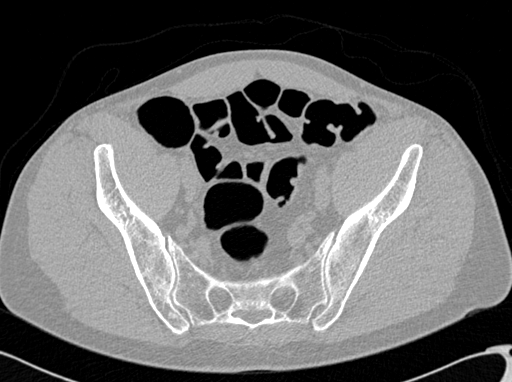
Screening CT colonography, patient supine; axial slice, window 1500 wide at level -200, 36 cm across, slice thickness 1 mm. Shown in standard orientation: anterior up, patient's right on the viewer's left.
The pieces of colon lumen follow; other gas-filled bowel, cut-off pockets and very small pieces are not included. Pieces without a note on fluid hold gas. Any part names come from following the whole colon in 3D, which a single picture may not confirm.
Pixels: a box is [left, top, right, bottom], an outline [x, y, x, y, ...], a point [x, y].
Height: about 9 cm below the iliac crests. The open lumen of the colon shows in 5 places.
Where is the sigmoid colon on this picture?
Near the midline, [204, 183, 262, 228], 2.8 cm wide; near the midline, outline [288, 158, 303, 159, 296, 163, 296, 175, 291, 176, 288, 180, 292, 187, 288, 197, 285, 198, 285, 196, 281, 194, 274, 198, 267, 190, 270, 172, 276, 163], 1.5 cm wide; on the patient's left, outline [320, 100, 328, 100, 335, 105, 348, 104, 356, 115, 362, 113, 359, 104, 363, 103, 374, 115, 374, 120, 349, 140, 341, 136, 342, 124, 335, 126, 329, 122, 325, 128, 334, 134, 333, 142, 327, 146, 315, 141, 308, 143, 302, 137, 304, 124, 311, 122, 305, 116, 306, 110, 309, 105], 1.8 cm wide.
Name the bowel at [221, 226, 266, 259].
Upper rectum or lowest sigmoid colon, 2.2 cm wide.
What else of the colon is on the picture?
Cecum, on the patient's right, [138, 97, 193, 147], 3.0 cm wide.